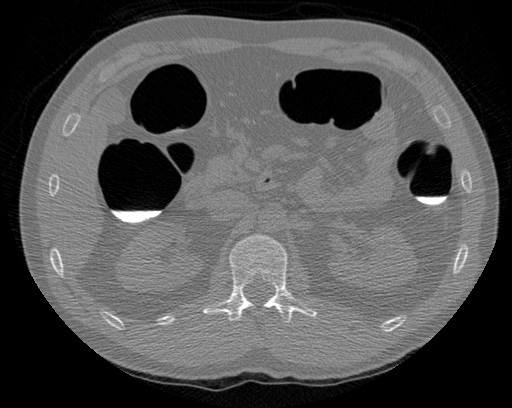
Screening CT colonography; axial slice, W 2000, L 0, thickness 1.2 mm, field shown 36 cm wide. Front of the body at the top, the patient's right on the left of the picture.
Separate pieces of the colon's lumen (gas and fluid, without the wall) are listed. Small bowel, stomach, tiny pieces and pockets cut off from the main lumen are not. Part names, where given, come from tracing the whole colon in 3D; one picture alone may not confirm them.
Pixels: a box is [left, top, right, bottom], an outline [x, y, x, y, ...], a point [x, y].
Patient supine: fluid settles along the back wall.
Level: about 11 cm above the iliac crests. The open lumen of the colon shows in 5 places.
1. Ascending colon near the right colic (hepatic) flexure, on the patient's right: [98, 139, 180, 222]; 5.1 cm wide; about 10% fluid, contrast-tagged, about 1700 HU, up to 11 mm deep, fluid at [112, 208, 161, 222].
2. Transverse colon, on the patient's right: [131, 64, 205, 132]; 4.3 cm wide; no fluid.
3. Right colic (hepatic) flexure, on the patient's right: outline [178, 143, 185, 144, 189, 147, 193, 154, 191, 164, 189, 168, 184, 172, 181, 170, 168, 151, 168, 147]; 1.4 cm wide; filled with gas.
4. Transverse colon, on the patient's left: [279, 69, 380, 129]; 3.8 cm wide; gas-filled, no fluid.
5. Descending colon, on the patient's left: [398, 142, 451, 204]; 2.6 cm wide; 10% of it is fluid, tagged (1600 HU), up to 8 mm deep, fluid at [416, 194, 446, 204].